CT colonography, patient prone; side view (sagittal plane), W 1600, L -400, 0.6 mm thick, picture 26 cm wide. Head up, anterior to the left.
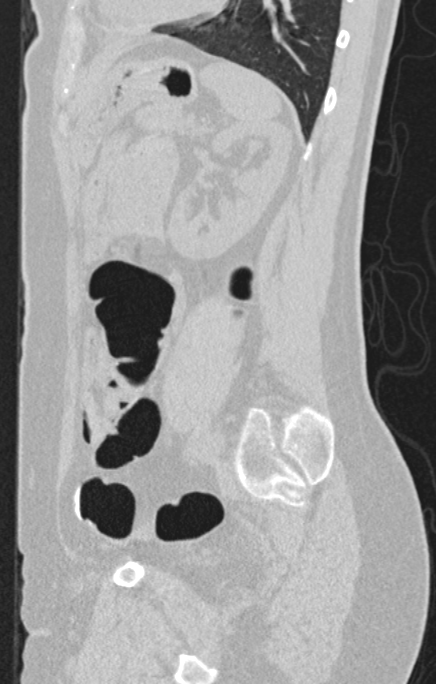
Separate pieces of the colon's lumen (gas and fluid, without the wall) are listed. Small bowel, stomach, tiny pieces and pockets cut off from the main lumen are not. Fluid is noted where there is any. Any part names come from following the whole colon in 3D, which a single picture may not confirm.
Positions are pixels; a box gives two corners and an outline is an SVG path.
The plane lies 4 cm left of the midline. 4 separate pieces of colon lumen.
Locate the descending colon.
x1=231 y1=269 x2=250 y2=298, 1.0 cm wide.
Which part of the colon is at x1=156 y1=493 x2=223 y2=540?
Sigmoid colon, 2.4 cm wide.
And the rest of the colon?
Sigmoid colon, x1=75 y1=479 x2=134 y2=537, 2.6 cm wide, about 5% fluid, tagged (530 HU), up to 4 mm deep, fluid at x1=75 y1=486 x2=81 y2=516.
Transverse colon, outline M116 261L155 274L173 292L168 321L159 329L161 336L156 340L158 351L153 368L139 383L119 370L121 363L137 359L111 354L107 330L96 313L104 298H93L90 294L93 273L105 263Z, 3.9 cm wide.